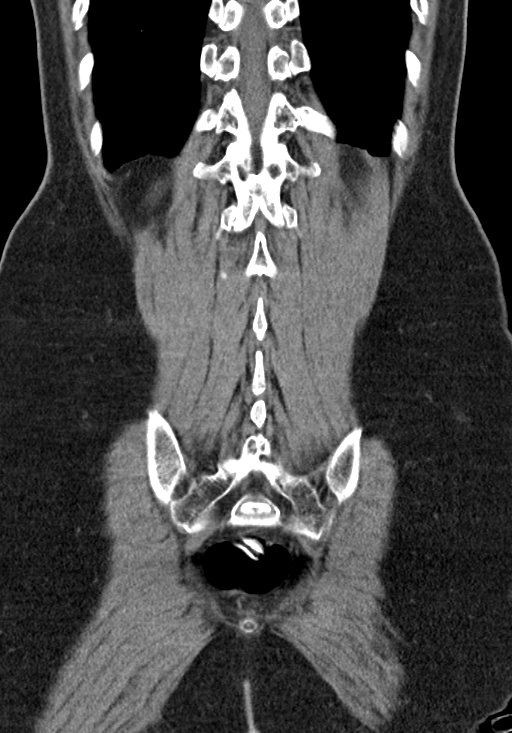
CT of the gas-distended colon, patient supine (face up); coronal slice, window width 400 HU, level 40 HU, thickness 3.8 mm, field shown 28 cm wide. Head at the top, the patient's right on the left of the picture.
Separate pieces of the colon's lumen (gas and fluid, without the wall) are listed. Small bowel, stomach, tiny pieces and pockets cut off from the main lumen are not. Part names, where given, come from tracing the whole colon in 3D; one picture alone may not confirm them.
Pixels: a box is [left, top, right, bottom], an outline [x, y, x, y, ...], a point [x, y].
The open lumen of the colon shows in one place.
1. Rectosigmoid region, near the midline: [208, 538, 285, 592]; 2.5 cm wide; part gas, part fluid.